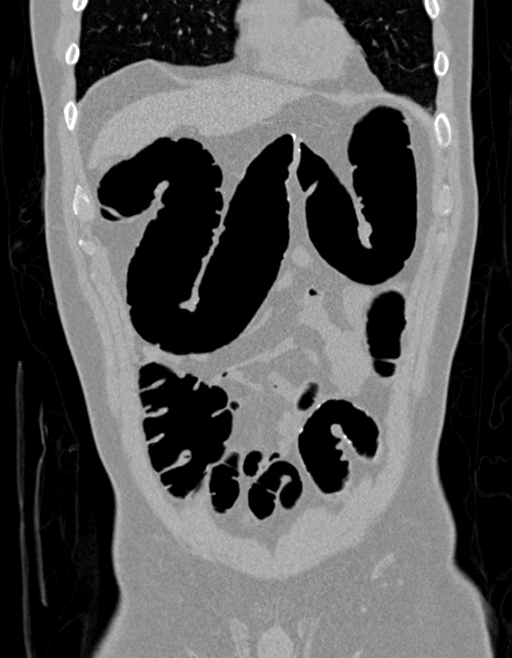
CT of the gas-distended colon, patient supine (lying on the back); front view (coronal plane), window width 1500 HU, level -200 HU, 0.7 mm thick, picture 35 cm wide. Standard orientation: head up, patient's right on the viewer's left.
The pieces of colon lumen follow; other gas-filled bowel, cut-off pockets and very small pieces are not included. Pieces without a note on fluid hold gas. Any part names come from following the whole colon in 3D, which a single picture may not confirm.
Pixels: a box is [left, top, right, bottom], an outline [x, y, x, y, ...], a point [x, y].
6 separate pieces of colon lumen.
1. Transverse colon running into the hepatic flexure, on the patient's right: outline [285, 134, 292, 141, 283, 182, 288, 240, 254, 314, 235, 338, 212, 351, 177, 354, 143, 338, 127, 302, 129, 265, 148, 224, 165, 206, 162, 197, 170, 183, 162, 179, 147, 207, 123, 215, 101, 203, 103, 177, 161, 138, 193, 140, 210, 154, 210, 164, 221, 172, 214, 187, 222, 200, 214, 210, 219, 221, 210, 230, 190, 295, 177, 305, 194, 312, 238, 185, 255, 158]; 4.6 cm wide.
2. Cecum near the ascending colon, on the patient's right: outline [150, 363, 162, 365, 178, 378, 188, 374, 196, 377, 193, 391, 200, 383, 208, 389, 219, 387, 226, 395, 226, 403, 210, 416, 227, 409, 231, 415, 221, 455, 205, 465, 202, 478, 183, 496, 170, 492, 173, 485, 165, 485, 161, 474, 187, 464, 192, 451, 182, 449, 174, 462, 159, 471, 151, 462, 149, 445, 165, 434, 161, 431, 147, 440, 143, 423, 147, 417, 165, 414, 169, 408, 161, 406, 147, 412, 152, 405, 143, 405, 140, 394, 157, 389, 166, 381, 165, 377, 158, 378, 140, 388, 140, 370]; 3.3 cm wide.
3. Transverse colon, on the patient's left: outline [380, 106, 400, 112, 401, 122, 407, 128, 409, 144, 405, 147, 411, 151, 415, 172, 414, 242, 397, 272, 383, 281, 364, 283, 328, 263, 311, 240, 306, 202, 319, 182, 316, 179, 303, 190, 297, 170, 302, 142, 322, 158, 344, 187, 354, 209, 358, 240, 371, 249, 373, 229, 362, 212, 363, 197, 358, 196, 353, 185, 353, 172, 358, 165, 350, 161, 348, 148, 354, 126]; 4.1 cm wide.
4. Sigmoid colon, on the patient's left: [299, 386, 314, 408]; 0.8 cm wide.
5. Sigmoid colon, on the patient's left: outline [328, 400, 350, 402, 370, 417, 377, 429, 375, 450, 373, 455, 367, 455, 365, 451, 360, 453, 357, 450, 340, 423, 330, 424, 330, 434, 339, 439, 334, 445, 341, 451, 339, 460, 347, 461, 341, 486, 332, 492, 319, 487, 307, 470, 299, 449, 299, 436, 305, 424]; 2.5 cm wide; gas, with bright residue at its wall.
6. Descending colon, on the patient's left: [367, 291, 405, 375]; 2.5 cm wide.